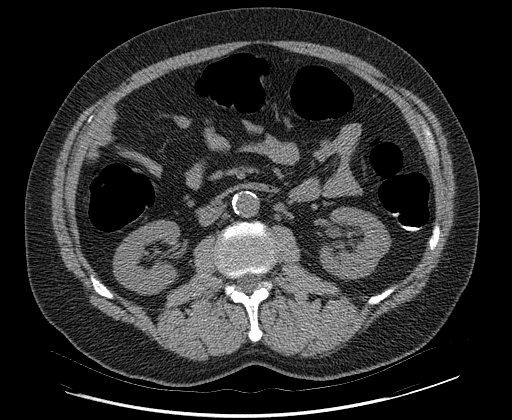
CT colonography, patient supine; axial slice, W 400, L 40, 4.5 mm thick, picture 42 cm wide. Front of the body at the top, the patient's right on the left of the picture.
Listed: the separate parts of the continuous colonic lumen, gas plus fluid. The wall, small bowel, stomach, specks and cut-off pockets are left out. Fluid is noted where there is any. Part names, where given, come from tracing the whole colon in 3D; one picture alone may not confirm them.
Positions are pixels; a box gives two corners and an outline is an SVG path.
The slice lies about 6 cm above the top of the iliac crests. Colon lumen: 6 pieces.
Ascending colon, on the patient's right, at x1=90 y1=165 x2=140 y2=229: 3.4 cm wide. Ascending colon near the hepatic flexure, on the patient's right, at x1=145 y1=178 x2=152 y2=202: 0.3 cm wide. Transverse colon, near the midline, at x1=204 y1=54 x2=263 y2=111: 3.4 cm wide. Transverse colon, on the patient's left, at x1=292 y1=68 x2=351 y2=119: 3.6 cm wide. Descending colon, on the patient's left, at x1=372 y1=144 x2=399 y2=173: 1.9 cm wide. Descending colon, on the patient's left, at x1=379 y1=174 x2=428 y2=225: 2.9 cm wide, gas, with bright residue at its wall.
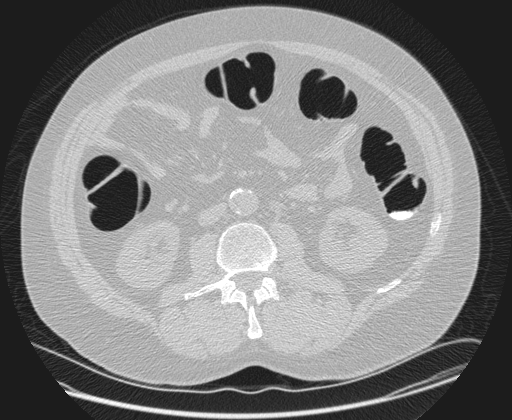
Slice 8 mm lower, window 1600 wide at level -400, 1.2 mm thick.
The open lumen of the colon shows in 8 places.
Ascending colon, on the patient's right, at outline M100 156L111 157L118 164L102 179L92 187L88 188L85 186L83 181V174L85 168L90 161Z: 1.7 cm wide. Ascending colon, on the patient's right, at x1=88 y1=170 x2=137 y2=230: 3.3 cm wide. Ascending colon, on the patient's right, at x1=140 y1=183 x2=149 y2=209: 0.6 cm wide. Transverse colon, on the patient's right, at x1=206 y1=68 x2=222 y2=96: 1.2 cm wide. Transverse colon, near the midline, at x1=223 y1=53 x2=274 y2=108: 2.2 cm wide. Transverse colon, on the patient's left, at x1=299 y1=70 x2=356 y2=118: 2.8 cm wide. Descending colon, on the patient's left, at outline M373 127L379 128L391 136V139L384 143L386 146L394 143L399 146L404 159L402 164L405 166L391 175L389 178H394L381 190L378 186L382 182L376 181L375 176L367 171L366 162L361 156L364 135L369 128Z: 2.7 cm wide. Descending colon, on the patient's left, at outline M408 175H410L411 185L414 188L417 189L419 187L420 178L424 183L425 190L421 201L412 207L413 213L407 218L397 219L392 217L387 211L388 208L385 205L384 197Z: 2.4 cm wide, fluid fills about 20%, tagged bright, near 570 HU, up to 10 mm deep, fluid at x1=390 y1=208 x2=413 y2=219.
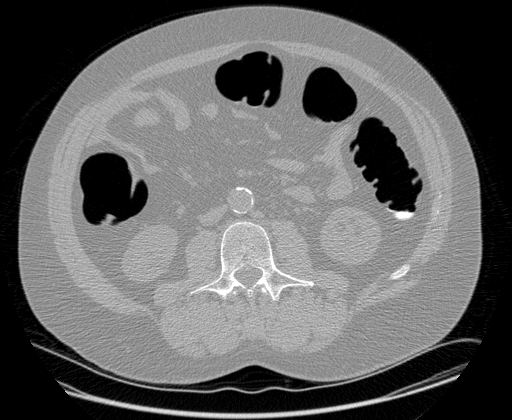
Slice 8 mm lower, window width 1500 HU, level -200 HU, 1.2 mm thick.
4 separate pieces of colon lumen.
Ascending colon, on the patient's right, at x1=80 y1=153 x2=147 y2=223: 4.0 cm wide. Transverse colon, near the midline, at x1=216 y1=52 x2=281 y2=106: 3.2 cm wide. Transverse colon, on the patient's left, at x1=303 y1=68 x2=355 y2=121: 3.7 cm wide. Descending colon, on the patient's left, at outline M370 118L377 119L394 136L395 145L403 153L407 167L416 172L410 180L411 184L421 182L413 202L412 215L407 218H399L391 211L392 199L383 202L378 199V188L374 185L379 179L367 180L363 174L367 166H358L354 160L360 147L358 143L352 148L350 146L357 138L362 122Z: 3.1 cm wide, 5% of it is fluid, tagged (630 HU), up to 8 mm deep, fluid at x1=391 y1=209 x2=412 y2=218.